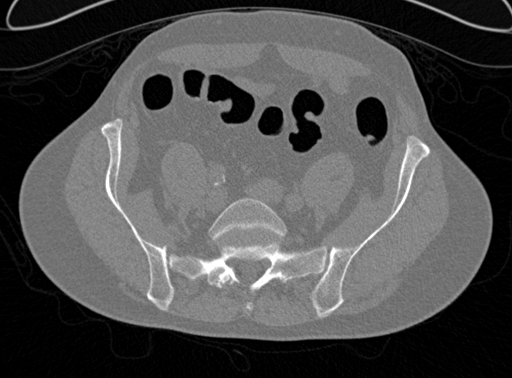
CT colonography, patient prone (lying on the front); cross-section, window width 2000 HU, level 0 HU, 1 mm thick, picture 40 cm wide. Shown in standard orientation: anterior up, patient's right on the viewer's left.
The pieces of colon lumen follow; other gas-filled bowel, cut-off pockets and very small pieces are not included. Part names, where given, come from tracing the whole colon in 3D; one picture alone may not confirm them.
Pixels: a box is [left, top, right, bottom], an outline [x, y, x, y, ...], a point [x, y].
The slice lies about 5 cm below the iliac crests. The open lumen of the colon shows in 6 places.
1. Sigmoid colon, on the patient's right: [143, 75, 171, 108]; 2.3 cm wide; gas only.
2. Sigmoid colon, on the patient's right: [184, 70, 203, 95]; 1.4 cm wide; gas only.
3. Sigmoid colon, near the midline: outline [212, 75, 222, 77, 252, 97, 253, 108, 246, 120, 241, 122, 227, 122, 222, 118, 222, 113, 228, 113, 231, 110, 233, 101, 230, 97, 214, 101, 208, 99, 210, 77]; 1.7 cm wide; no fluid.
4. Sigmoid colon, near the midline: [259, 107, 282, 134]; 1.6 cm wide; no fluid.
5. Sigmoid colon, on the patient's left: outline [304, 90, 315, 92, 320, 97, 323, 105, 318, 114, 310, 110, 304, 112, 303, 117, 318, 126, 320, 137, 306, 150, 299, 151, 293, 148, 289, 137, 291, 133, 297, 134, 299, 132, 298, 121, 292, 107, 295, 97, 299, 92]; 1.6 cm wide; filled with gas.
6. Sigmoid colon, on the patient's left: [356, 97, 386, 143]; 2.2 cm wide; filled with gas.
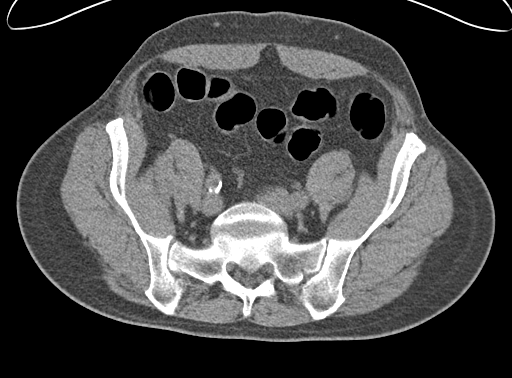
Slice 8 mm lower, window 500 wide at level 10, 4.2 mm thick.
Colon lumen: 8 pieces.
1. Sigmoid colon, on the patient's right: [151, 74, 172, 109]; 1.4 cm wide; gas only.
2. Sigmoid colon, on the patient's right: [178, 70, 203, 98]; 1.8 cm wide; gas only.
3. Sigmoid colon, near the midline: [210, 80, 227, 95]; 1.0 cm wide; filled with gas.
4. Sigmoid colon, near the midline: [217, 95, 254, 128]; 1.9 cm wide; gas only.
5. Sigmoid colon, near the midline: [258, 110, 284, 136]; 1.8 cm wide; gas-filled, no fluid.
6. Sigmoid colon, on the patient's left: [289, 130, 318, 158]; 1.8 cm wide; gas-filled, no fluid.
7. Sigmoid colon, on the patient's left: [293, 89, 333, 118]; 2.0 cm wide; gas only.
8. Sigmoid colon, on the patient's left: [351, 96, 382, 137]; 2.1 cm wide; gas only.
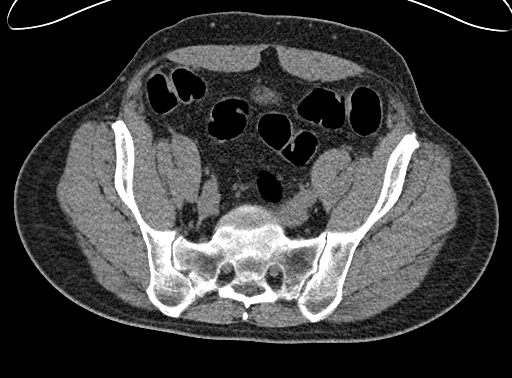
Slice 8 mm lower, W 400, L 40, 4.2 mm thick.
The open lumen of the colon shows in 7 places.
1. Sigmoid colon, on the patient's right: outline [156, 76, 161, 77, 168, 99, 172, 103, 164, 111, 158, 111, 153, 106, 150, 98, 149, 83]; 1.4 cm wide; filled with gas.
2. Sigmoid colon, on the patient's right: outline [177, 70, 183, 70, 196, 78, 202, 84, 202, 92, 199, 96, 195, 97, 195, 91, 191, 88, 188, 93, 187, 99, 181, 97, 174, 80, 174, 74]; 1.4 cm wide; filled with gas.
3. Sigmoid colon, near the midline: [213, 101, 244, 137]; 1.8 cm wide; filled with gas.
4. Sigmoid colon, near the midline: [259, 115, 289, 147]; 2.1 cm wide; gas-filled, no fluid.
5. Sigmoid colon, on the patient's left: outline [305, 133, 309, 134, 314, 140, 313, 150, 303, 162, 294, 162, 290, 156, 296, 150, 299, 137]; 1.4 cm wide; no fluid.
6. Sigmoid colon, on the patient's left: [300, 90, 343, 125]; 2.0 cm wide; filled with gas.
7. Sigmoid colon, on the patient's left: [351, 89, 378, 133]; 2.0 cm wide; filled with gas.